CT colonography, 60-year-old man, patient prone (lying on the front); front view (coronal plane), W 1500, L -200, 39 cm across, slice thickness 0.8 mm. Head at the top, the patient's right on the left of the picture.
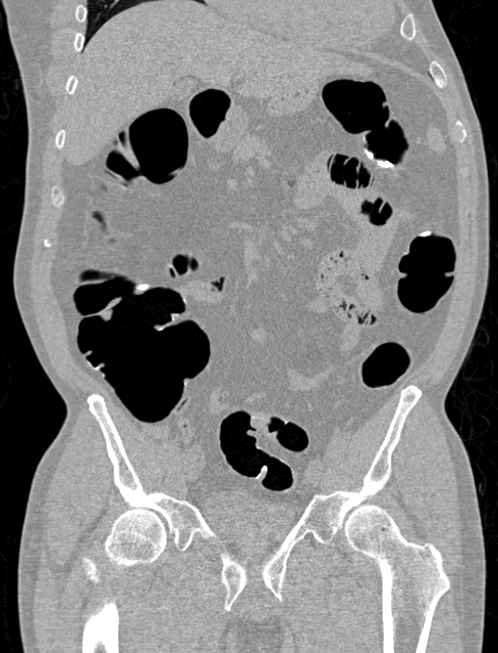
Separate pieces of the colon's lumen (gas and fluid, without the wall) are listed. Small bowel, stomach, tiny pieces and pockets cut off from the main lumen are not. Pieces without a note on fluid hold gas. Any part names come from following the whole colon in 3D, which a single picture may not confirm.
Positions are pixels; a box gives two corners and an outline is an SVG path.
The open lumen of the colon shows in 9 places.
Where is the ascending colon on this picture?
On the patient's right, x1=83 y1=271 x2=99 y2=278, 0.6 cm wide.
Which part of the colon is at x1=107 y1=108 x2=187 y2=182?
Transverse colon near the hepatic flexure, 4.3 cm wide.
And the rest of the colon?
Cecum near the ascending colon, on the patient's right, outline M115 277L136 286H148L134 289L132 294L136 296L155 288L177 293L183 310L170 312V320L155 323L152 328L160 332L190 320L208 341L206 363L196 375L182 380L180 397L160 420L137 418L105 378L101 370L105 363L94 365L87 358L93 351L82 352L78 344L81 321L92 316L108 321L113 307L122 299L114 297L101 309L83 314L75 301L77 289Z, 5.9 cm wide, a little fluid, tagged bright, near 900 HU, fluid at x1=133 y1=285 x2=148 y2=289.
Transverse colon, on the patient's right, x1=173 y1=255 x2=187 y2=273, 1.0 cm wide.
Sigmoid colon, near the midline, outline M238 411L245 412L249 417V426L254 430L249 428L245 433L255 439L254 446L288 467L291 475L288 487L272 489L263 484L268 471L266 464L255 476H248L233 468L227 460L221 447V425L232 413Z, 2.4 cm wide, gas-filled; some tagged residue lies along the wall.
Sigmoid colon, on the patient's left, outline M274 418L281 421L284 425L291 423L300 428L306 435V446L300 450H294L283 445L277 437L279 430H269V425Z, 1.8 cm wide.
Descending colon running into the splenic flexure, on the patient's left, outline M338 80L369 82L381 89L385 99L381 106H386L388 111L383 126L387 129L392 121L397 124L407 145L392 167H382L375 158L366 154L369 149L366 136L371 129L350 132L328 109L323 98L324 87Z, 3.7 cm wide, under 5% fluid, tagged (1600 HU), fluid at x1=366 y1=153 x2=374 y2=157 and x1=378 y1=161 x2=393 y2=167.
Junction of the sigmoid and descending colon, on the patient's left, x1=362 y1=343 x2=408 y2=386, 2.8 cm wide.
Descending colon, on the patient's left, x1=398 y1=235 x2=454 y2=311, 3.3 cm wide, gas-filled; some tagged residue lies along the wall.